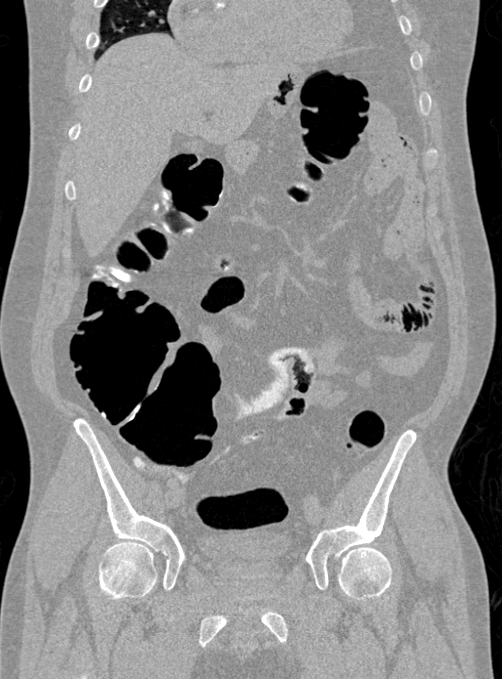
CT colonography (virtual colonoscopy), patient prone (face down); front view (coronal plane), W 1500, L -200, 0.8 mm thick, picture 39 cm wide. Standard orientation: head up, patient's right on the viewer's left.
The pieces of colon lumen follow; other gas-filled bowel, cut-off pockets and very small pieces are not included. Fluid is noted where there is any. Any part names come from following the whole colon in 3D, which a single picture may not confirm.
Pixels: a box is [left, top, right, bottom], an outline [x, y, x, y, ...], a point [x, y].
9 separate pieces of colon lumen.
Stretch from the ascending colon to the cecum, on the patient's right, at outline [93, 282, 116, 289, 121, 300, 129, 291, 141, 292, 148, 298, 134, 308, 137, 313, 157, 303, 177, 326, 179, 336, 165, 343, 143, 400, 158, 388, 182, 346, 199, 343, 209, 353, 220, 382, 210, 399, 216, 427, 211, 435, 193, 436, 211, 443, 204, 457, 188, 465, 153, 460, 120, 433, 142, 401, 112, 424, 95, 406, 91, 389, 79, 382, 82, 366, 75, 367, 71, 358, 71, 341, 85, 333, 78, 328, 82, 322, 104, 311, 84, 315]: 6.2 cm wide, gas-filled; some tagged residue lies along the wall. Ascending colon, on the patient's right, at [118, 243, 149, 270]: 1.7 cm wide, a trace of fluid. Ascending colon, on the patient's right, at outline [144, 229, 155, 230, 162, 235, 166, 247, 162, 257, 157, 258, 153, 256, 138, 237, 139, 232]: 1.6 cm wide. Hepatic flexure running into the ascending colon, on the patient's right, at [162, 154, 222, 230]: 3.1 cm wide, gas-filled; some tagged residue lies along the wall. Sigmoid colon, across the midline, at [197, 489, 287, 528]: 2.7 cm wide. Transverse colon, on the patient's left, at [290, 188, 306, 200]: 0.7 cm wide, gas-filled; some tagged residue lies along the wall. Transverse colon near the splenic flexure, on the patient's left, at [301, 72, 368, 162]: 3.7 cm wide. Transverse colon, on the patient's left, at [306, 164, 320, 178]: 0.8 cm wide. Junction of the sigmoid and descending colon, on the patient's left, at [350, 411, 383, 446]: 2.4 cm wide.